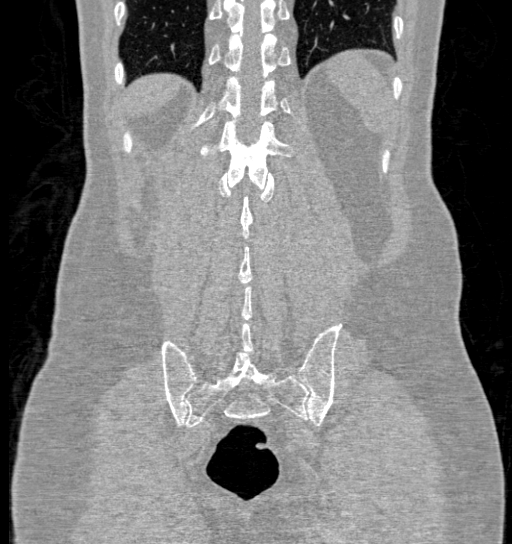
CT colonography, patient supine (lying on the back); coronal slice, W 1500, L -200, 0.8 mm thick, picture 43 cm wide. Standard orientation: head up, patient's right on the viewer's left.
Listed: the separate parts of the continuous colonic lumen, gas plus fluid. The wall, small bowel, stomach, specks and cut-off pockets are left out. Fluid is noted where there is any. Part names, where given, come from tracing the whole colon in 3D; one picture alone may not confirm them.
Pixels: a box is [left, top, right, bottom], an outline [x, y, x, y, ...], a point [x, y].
Colon lumen: one piece.
| Part | Side | Place | Width |
| --- | --- | --- | --- |
| rectum near the sigmoid colon | near the midline | [207, 426, 278, 499] | 4.2 cm |